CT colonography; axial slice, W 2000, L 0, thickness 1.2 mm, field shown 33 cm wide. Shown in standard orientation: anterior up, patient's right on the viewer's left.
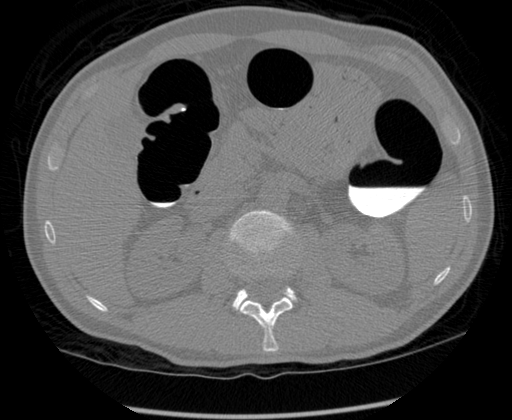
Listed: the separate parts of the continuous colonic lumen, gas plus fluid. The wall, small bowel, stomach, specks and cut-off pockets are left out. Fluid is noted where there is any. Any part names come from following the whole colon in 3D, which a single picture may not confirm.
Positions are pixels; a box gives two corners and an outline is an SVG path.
The fluid lies against the posterior wall of the bowel, so the patient is supine (face up).
Height: about 9 cm above the iliac crests. 3 separate pieces of colon lumen.
1. Hepatic flexure running into the ascending colon, on the patient's right: x1=138 y1=59 x2=218 y2=207; 3.5 cm wide; under 5% fluid, tagged bright, near 840 HU, up to 5 mm deep, fluid at x1=150 y1=200 x2=175 y2=207.
2. Transverse colon, near the midline: x1=248 y1=49 x2=312 y2=106; 3.8 cm wide.
3. Descending colon, on the patient's left: outline M392 100L407 102L425 118L435 133L441 158L437 171L418 195L400 209L374 217L362 213L351 202L350 174L357 166L361 170L378 161L394 165L404 162L387 152L376 130L377 111Z; 3.5 cm wide; 25% of it is fluid, tagged bright, near 1210 HU, up to 23 mm deep, fluid at x1=349 y1=183 x2=424 y2=217.